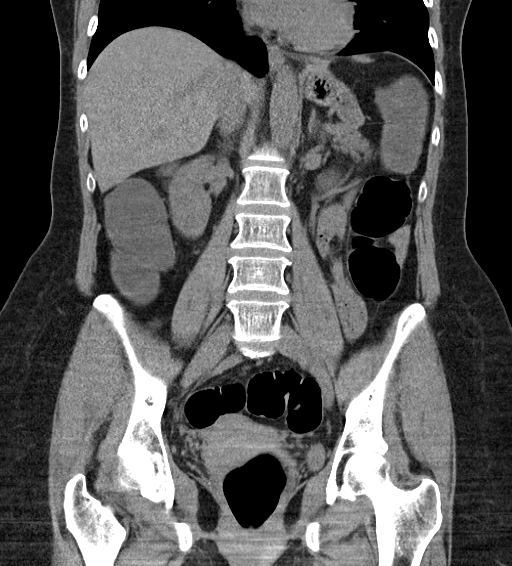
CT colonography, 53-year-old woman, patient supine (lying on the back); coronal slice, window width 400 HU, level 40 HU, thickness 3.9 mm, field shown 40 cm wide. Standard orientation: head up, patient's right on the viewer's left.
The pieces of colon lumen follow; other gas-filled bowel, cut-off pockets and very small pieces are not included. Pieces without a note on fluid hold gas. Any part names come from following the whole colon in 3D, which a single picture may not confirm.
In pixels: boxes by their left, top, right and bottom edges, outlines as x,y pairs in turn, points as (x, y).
The open lumen of the colon shows in 8 places.
1. Hepatic flexure running into the ascending colon, on the patient's right: (l=103, t=178, r=175, b=301); 4.7 cm wide; fluid-filled, almost no gas, untagged (20 HU).
2. Sigmoid colon, on the patient's right: (l=186, t=390, r=219, b=427); 2.5 cm wide.
3. Sigmoid colon, near the midline: (l=223, t=387, r=243, b=412); 1.5 cm wide.
4. Rectum, near the midline: (l=225, t=461, r=282, b=521); 4.0 cm wide.
5. Sigmoid colon, on the patient's left: outline (290,372,298,377,299,386,310,379,319,389,320,419,312,428,296,430,290,426,288,417,298,413,302,403,296,400,290,407,289,387,281,397,281,414,267,416,264,412,249,408,250,384,255,377,270,374,271,379,276,381,277,373,284,376); 2.5 cm wide.
6. Descending colon, on the patient's left: (l=350, t=247, r=398, b=296); 3.0 cm wide.
7. Descending colon, on the patient's left: (l=353, t=177, r=409, b=235); 3.4 cm wide.
8. Descending colon running into the splenic flexure, on the patient's left: (l=376, t=80, r=428, b=166); 3.7 cm wide; filled with fluid, not tagged, about 30 HU.